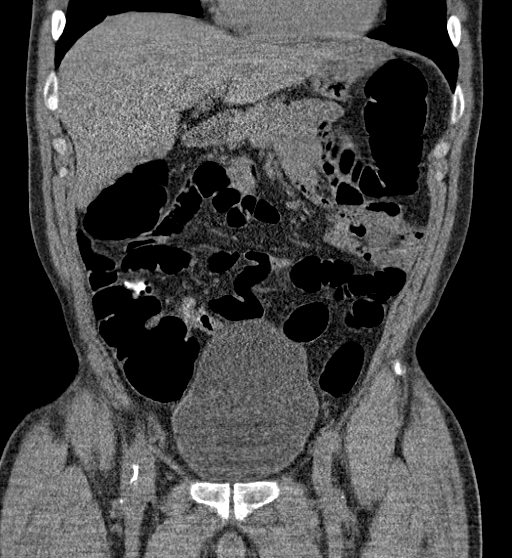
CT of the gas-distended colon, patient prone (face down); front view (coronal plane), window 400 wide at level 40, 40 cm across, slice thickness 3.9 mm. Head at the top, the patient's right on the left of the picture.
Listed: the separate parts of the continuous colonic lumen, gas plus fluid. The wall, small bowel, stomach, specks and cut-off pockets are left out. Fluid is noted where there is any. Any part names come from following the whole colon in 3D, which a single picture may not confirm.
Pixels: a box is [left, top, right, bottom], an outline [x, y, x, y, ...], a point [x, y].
Colon lumen: 11 pieces.
1. Transverse colon near the hepatic flexure, on the patient's right: [85, 175, 163, 238]; 3.9 cm wide.
2. Cecum near the ascending colon, on the patient's right: outline [118, 287, 135, 302, 152, 298, 159, 304, 158, 311, 142, 323, 145, 333, 172, 317, 183, 324, 183, 343, 195, 342, 190, 374, 179, 396, 162, 400, 140, 391, 125, 369, 130, 356, 119, 357, 119, 346, 109, 343, 101, 333, 101, 326, 115, 318, 117, 311, 112, 309, 98, 316, 94, 299, 98, 293]; 4.9 cm wide.
3. Ascending colon, on the patient's right: [125, 282, 145, 292]; 0.9 cm wide; mostly fluid.
4. Hepatic flexure, on the patient's right: outline [157, 165, 156, 166, 159, 167, 164, 176, 163, 182, 137, 172, 138, 168, 140, 167, 139, 168, 141, 169, 143, 167, 146, 168, 148, 166, 150, 167]; 1.0 cm wide.
5. Sigmoid colon, on the patient's left: [286, 305, 326, 340]; 2.5 cm wide.
6. Sigmoid colon, on the patient's left: outline [308, 257, 315, 257, 317, 263, 322, 266, 328, 262, 333, 266, 337, 263, 343, 264, 347, 270, 349, 269, 349, 273, 340, 283, 334, 285, 330, 277, 325, 283, 323, 280, 319, 280, 315, 290, 307, 290, 295, 281, 293, 272, 295, 267]; 2.0 cm wide.
7. Sigmoid colon near the descending colon, on the patient's left: outline [348, 345, 356, 345, 358, 347, 361, 357, 360, 365, 348, 390, 341, 389, 335, 394, 323, 387, 320, 380, 321, 376, 327, 371, 328, 363, 332, 358]; 2.4 cm wide.
8. Transverse colon, on the patient's left: [343, 156, 350, 168]; 0.6 cm wide.
9. Sigmoid colon, on the patient's left: [354, 301, 382, 325]; 1.6 cm wide.
10. Transverse colon, on the patient's left: [361, 169, 380, 194]; 1.4 cm wide.
11. Transverse colon near the left colic (splenic) flexure, on the patient's left: [365, 62, 425, 193]; 3.7 cm wide.